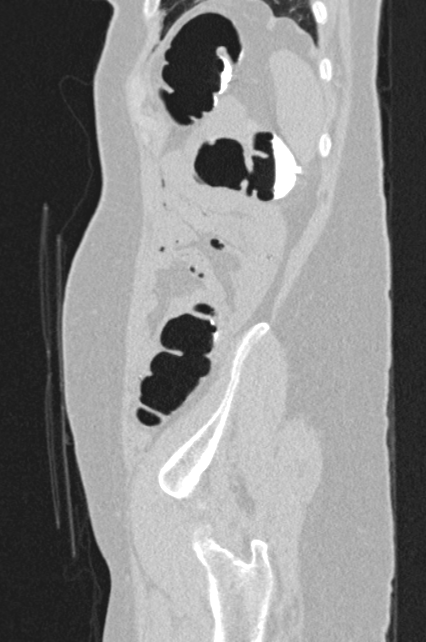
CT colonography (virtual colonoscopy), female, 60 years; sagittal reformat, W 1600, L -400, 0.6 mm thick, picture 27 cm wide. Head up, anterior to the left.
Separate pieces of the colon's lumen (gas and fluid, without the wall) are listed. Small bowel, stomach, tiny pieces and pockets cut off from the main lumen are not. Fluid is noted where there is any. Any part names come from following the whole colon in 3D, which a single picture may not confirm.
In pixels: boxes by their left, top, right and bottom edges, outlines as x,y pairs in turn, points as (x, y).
Position: supine, as the fluid layers on the posterior side.
The plane lies 11 cm left of the midline. The open lumen of the colon shows in 4 places.
1. Sigmoid colon: (l=137, t=408, r=158, b=425); 0.7 cm wide.
2. Junction of the sigmoid and descending colon: outline (186,314,215,327,208,341,210,350,202,355,209,361,209,366,180,404,165,414,141,401,141,386,146,377,154,374,151,363,159,353,179,357,184,354,174,346,163,345,161,336,170,320); 2.6 cm wide; gas-filled; some tagged residue lies along the wall.
3. Splenic flexure running into the transverse colon: outline (203,14,217,14,229,20,240,49,234,61,225,45,215,47,216,58,226,59,231,66,230,78,221,93,211,92,211,108,202,110,199,118,189,115,190,123,184,124,170,113,162,96,163,91,172,94,175,90,163,78,164,67,169,64,165,55,182,27); 3.4 cm wide; 5% of it is fluid, tagged (1210 HU), up to 9 mm deep, fluid at (l=218, t=59, r=231, b=93).
4. Descending colon: outline (259,132,275,135,300,169,295,172,292,188,284,195,264,200,259,198,255,188,248,194,249,180,246,178,239,182,240,188,235,189,208,184,198,174,195,162,199,150,204,144,212,146,220,139,233,140,240,145,245,169,252,174,253,156,267,159,270,155,255,148); 2.7 cm wide; 25% of it is fluid, tagged bright, near 980 HU, up to 20 mm deep, fluid at (l=270, t=135, r=300, b=199).